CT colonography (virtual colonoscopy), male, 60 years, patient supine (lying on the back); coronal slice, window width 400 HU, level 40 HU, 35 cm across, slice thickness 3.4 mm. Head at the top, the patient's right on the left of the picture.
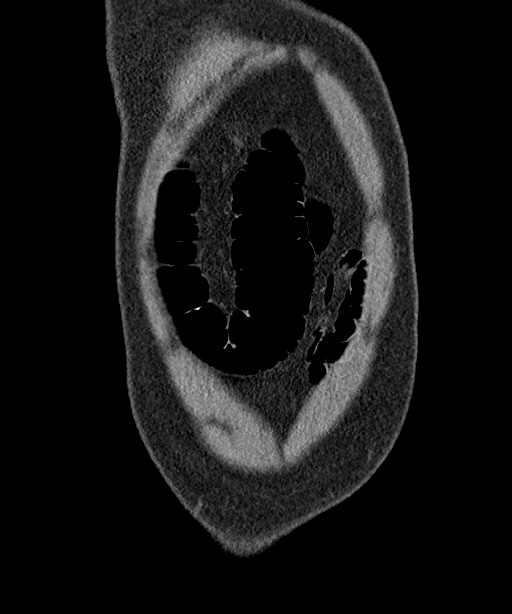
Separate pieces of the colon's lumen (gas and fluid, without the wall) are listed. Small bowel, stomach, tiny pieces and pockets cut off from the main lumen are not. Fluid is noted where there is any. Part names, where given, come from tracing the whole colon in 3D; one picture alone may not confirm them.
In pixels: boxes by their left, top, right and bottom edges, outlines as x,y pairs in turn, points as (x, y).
5 separate pieces of colon lumen.
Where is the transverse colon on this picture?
On the patient's right, (l=159, t=214, r=194, b=239), 1.5 cm wide; transverse colon running into the hepatic flexure, on the patient's right, (l=161, t=182, r=196, b=211), 2.0 cm wide; on the patient's right, (l=161, t=243, r=191, b=262), 1.3 cm wide; on the patient's right, (l=162, t=267, r=206, b=312), 2.4 cm wide; across the midline, outline (271,137,288,145,297,162,299,179,292,183,299,187,301,199,294,201,302,213,292,216,302,219,306,232,294,239,310,246,312,257,305,263,312,265,306,273,312,284,309,292,300,292,308,300,295,345,269,366,242,371,197,352,179,321,211,305,224,320,221,352,237,349,230,336,234,313,253,316,237,304,237,274,246,268,234,264,239,237,232,231,246,214,234,209,233,187,241,172,250,172,246,166,254,165,255,153,276,152,268,145), 4.2 cm wide.